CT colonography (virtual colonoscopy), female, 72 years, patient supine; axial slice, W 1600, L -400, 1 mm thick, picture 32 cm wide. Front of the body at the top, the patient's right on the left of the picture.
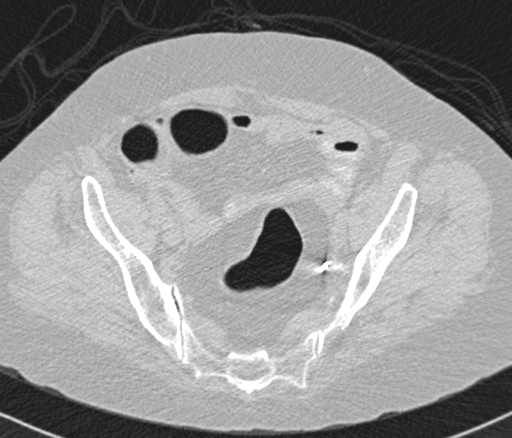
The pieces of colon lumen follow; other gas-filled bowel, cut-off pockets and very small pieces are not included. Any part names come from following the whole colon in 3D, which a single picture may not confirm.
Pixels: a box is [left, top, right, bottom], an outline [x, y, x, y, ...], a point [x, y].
Height: about 9 cm below the iliac crests. Colon lumen: 3 pieces.
1. Colon, on the patient's right: [122, 125, 156, 161]; 2.0 cm wide; no fluid.
2. Colon, on the patient's right: [171, 110, 226, 152]; 2.7 cm wide; no fluid.
3. Colon, near the midline: outline [275, 209, 286, 213, 301, 242, 300, 252, 289, 275, 273, 285, 258, 284, 245, 289, 231, 287, 226, 280, 227, 273, 250, 256, 262, 234, 266, 217]; 2.7 cm wide; gas-filled, no fluid.